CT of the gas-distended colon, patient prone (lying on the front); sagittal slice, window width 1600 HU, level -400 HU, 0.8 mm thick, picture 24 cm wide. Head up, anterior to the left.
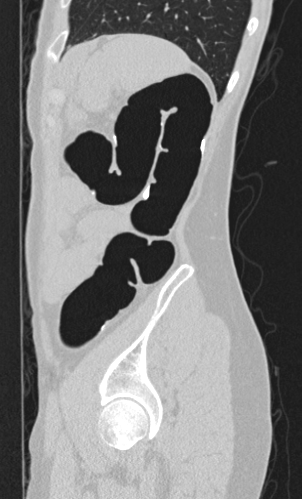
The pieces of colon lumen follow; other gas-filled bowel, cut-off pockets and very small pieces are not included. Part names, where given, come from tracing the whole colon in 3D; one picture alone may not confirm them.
In pixels: boxes by their left, top, right and bottom edges, outlines as x,y pairs in turn, points as (x, y).
The plane lies 8 cm left of the midline. The open lumen of the colon shows in 2 places.
| Part | Place | Width | Content |
| --- | --- | --- | --- |
| descending colon near the sigmoid colon | outline (124,233,145,239,147,246,153,241,169,242,174,253,170,265,160,278,145,283,136,260,130,257,135,283,126,282,135,289,132,299,106,319,91,338,78,345,67,344,60,332,65,300,94,275,104,263,107,246) | 3.5 cm | filled with gas |
| stretch from the descending colon to the transverse colon | outline (184,74,197,78,206,89,212,107,209,122,200,140,196,174,168,232,147,234,136,229,131,213,136,204,148,199,151,184,157,181,154,171,159,155,169,151,162,146,165,124,178,108,159,110,160,129,145,183,133,198,123,203,99,201,96,191,71,168,65,151,83,133,100,134,111,145,107,172,114,171,120,176,115,124,122,109,129,105,133,94) | 3.4 cm | gas-filled; some tagged residue lies along the wall |